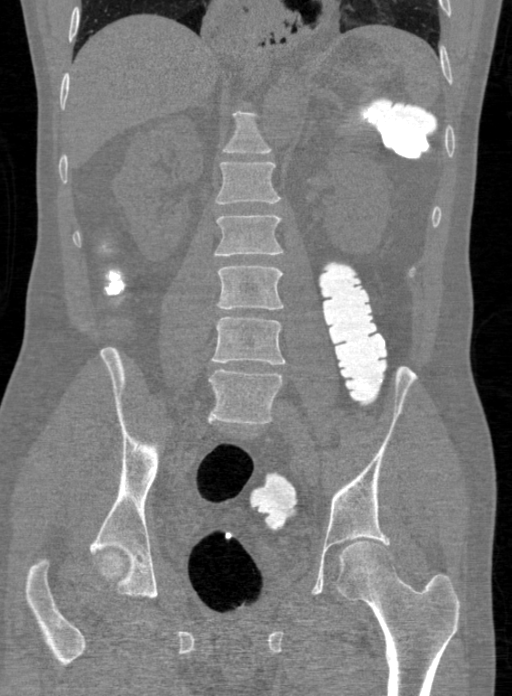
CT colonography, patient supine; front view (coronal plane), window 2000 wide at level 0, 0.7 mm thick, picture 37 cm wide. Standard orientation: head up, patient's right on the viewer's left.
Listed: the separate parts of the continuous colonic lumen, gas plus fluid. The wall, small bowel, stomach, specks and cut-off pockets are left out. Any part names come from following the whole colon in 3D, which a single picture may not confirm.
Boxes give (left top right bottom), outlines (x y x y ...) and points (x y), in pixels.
Colon lumen: 6 pieces.
Colon, on the patient's right, at (104 270 124 294): 1.2 cm wide, filled with fluid, tagged (1560 HU). Rectum at (189 533 260 611): 4.4 cm wide, no fluid. Colon, near the midline, at (198 445 252 500): 3.2 cm wide, gas only. Colon, near the midline, at outline (271 472 280 474 290 482 296 497 297 514 288 519 279 529 268 528 265 522 267 512 263 507 261 509 253 507 250 500 250 493 263 486 267 474): 2.5 cm wide, filled with fluid, contrast-tagged, about 800 HU. Colon, on the patient's left, at outline (329 261 348 265 355 272 358 284 367 294 373 332 384 341 386 366 382 381 376 397 366 405 350 395 336 354 337 344 325 320 323 303 328 298 322 294 320 275): 3.3 cm wide, filled with fluid, tagged bright, near 950 HU. Colon, on the patient's left, at outline (379 98 386 98 394 103 417 105 435 116 436 129 426 137 428 150 416 158 409 158 385 146 379 132 360 116 362 107): 3.5 cm wide, fluid-filled, almost no gas, tagged (1410 HU).